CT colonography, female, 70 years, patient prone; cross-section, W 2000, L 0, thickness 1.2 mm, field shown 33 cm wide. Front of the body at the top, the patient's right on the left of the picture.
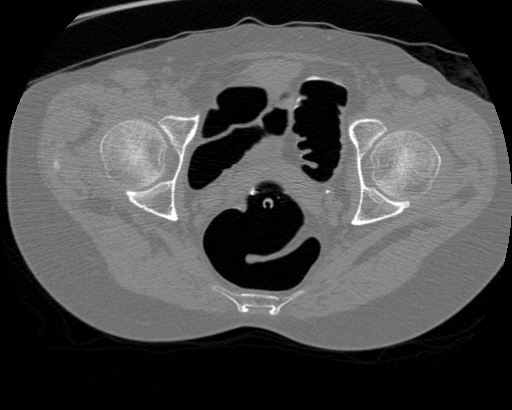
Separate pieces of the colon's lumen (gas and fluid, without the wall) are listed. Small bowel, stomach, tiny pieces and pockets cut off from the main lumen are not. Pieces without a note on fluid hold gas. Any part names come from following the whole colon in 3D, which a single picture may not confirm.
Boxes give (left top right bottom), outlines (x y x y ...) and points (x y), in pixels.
Height: about 12 cm below the iliac crests. The open lumen of the colon shows in 2 places.
Loop of colon, across the midline, at outline (266 183 279 187 276 190 296 204 302 223 278 250 267 254 249 252 244 261 254 264 279 259 310 238 319 244 316 258 300 281 285 289 244 287 230 281 214 267 204 248 205 232 214 218 229 209 244 213 249 196 259 194 257 189): 3.4 cm wide, gas, with bright residue at its wall. Loop of colon, on the patient's left, at (293 76 346 180): 2.6 cm wide, under 5% fluid, contrast-tagged, about 480 HU, up to 4 mm deep, fluid at (305 76 324 81).
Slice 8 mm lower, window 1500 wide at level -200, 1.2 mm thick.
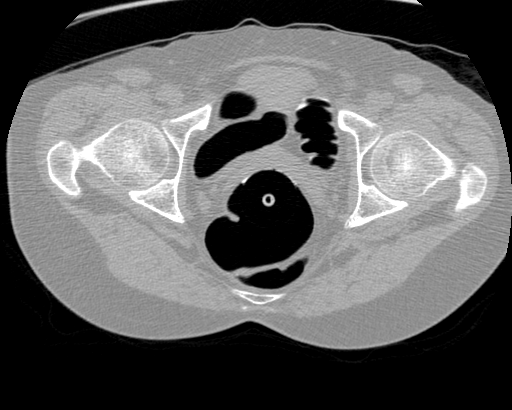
Colon lumen: 3 pieces.
Loop of colon, across the midline, at (205 171 312 269): 4.6 cm wide. Loop of colon, near the midline, at outline (298 261 302 261 303 263 301 272 295 278 281 286 261 287 245 282 245 279 257 273 273 269 278 269 283 272): 1.1 cm wide. Loop of colon, on the patient's left, at outline (308 100 322 101 328 105 320 106 329 113 330 120 326 122 332 128 332 134 335 138 330 139 329 142 335 145 336 152 327 155 328 158 333 159 327 167 312 162 314 158 319 156 319 153 303 150 302 146 311 139 302 137 303 133 295 127 299 120 297 112 310 104 311 102): 1.8 cm wide, gas-filled; some tagged residue lies along the wall.
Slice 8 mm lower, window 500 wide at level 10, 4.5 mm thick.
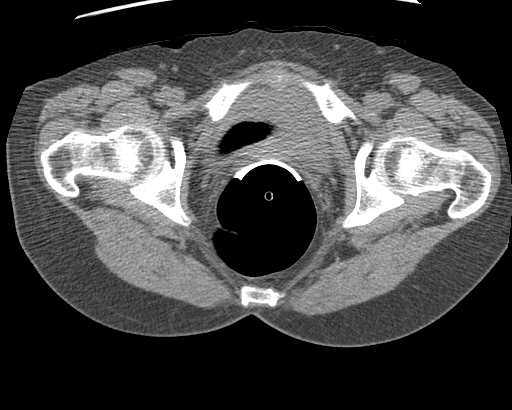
Colon lumen: one piece.
Loop of colon, near the midline, at (217 160 315 275): 5.2 cm wide, 5% of it is fluid, tagged (760 HU), fluid at (235 160 300 182).